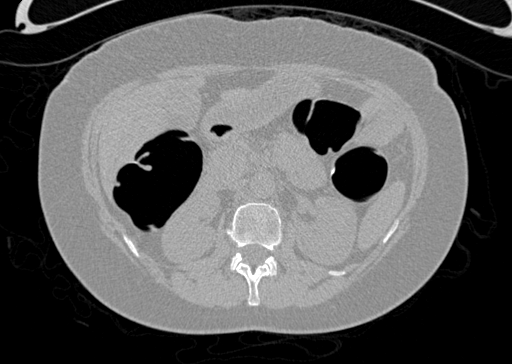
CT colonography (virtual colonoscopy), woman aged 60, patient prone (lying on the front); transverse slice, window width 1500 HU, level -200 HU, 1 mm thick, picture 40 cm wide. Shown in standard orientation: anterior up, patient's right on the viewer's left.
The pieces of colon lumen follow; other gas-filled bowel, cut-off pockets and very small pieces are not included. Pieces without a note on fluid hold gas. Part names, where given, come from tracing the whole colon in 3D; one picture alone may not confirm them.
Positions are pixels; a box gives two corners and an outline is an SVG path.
The slice lies about 9 cm above the top of the iliac crests. The open lumen of the colon shows in 3 places.
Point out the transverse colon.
On the patient's left, x1=293 y1=100 x2=359 y2=154, 3.4 cm wide.
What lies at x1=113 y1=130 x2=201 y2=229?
Hepatic flexure, 4.2 cm wide.
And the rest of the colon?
Descending colon, on the patient's left, x1=332 y1=147 x2=386 y2=200, 3.7 cm wide.